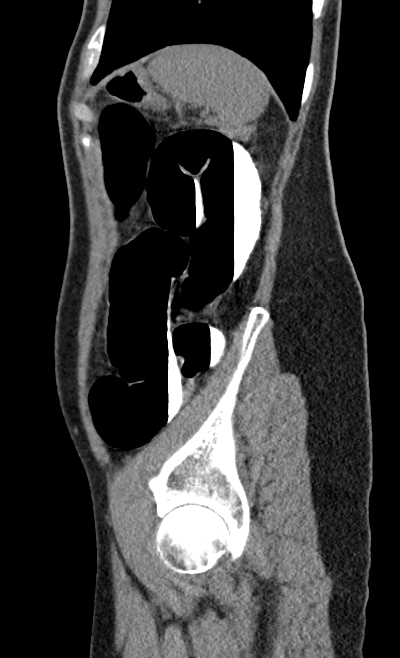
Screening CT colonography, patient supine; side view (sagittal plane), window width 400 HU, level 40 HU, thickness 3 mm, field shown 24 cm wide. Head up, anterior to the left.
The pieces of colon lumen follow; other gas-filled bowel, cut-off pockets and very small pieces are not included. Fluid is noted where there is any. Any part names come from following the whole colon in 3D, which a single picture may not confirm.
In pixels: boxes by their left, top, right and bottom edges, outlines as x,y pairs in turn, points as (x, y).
The plane lies 9 cm left of the midline. 3 separate pieces of colon lumen.
1. Colonic loop: outline (149,230,174,236,186,251,182,270,178,275,167,276,164,318,171,348,175,348,175,332,188,324,213,327,222,336,223,344,214,363,196,369,192,375,183,371,185,352,172,351,179,400,170,421,157,428,145,442,123,447,109,442,99,430,90,398,93,387,102,378,121,381,127,401,133,400,132,386,148,383,145,377,128,379,112,363,108,331,114,261,122,248); 3.7 cm wide; 10% of it is fluid, contrast-tagged, about 1500 HU, up to 12 mm deep, fluid at (l=207, t=327, r=223, b=364) and (l=161, t=345, r=179, b=426).
2. Colonic loop: (l=101, t=106, r=148, b=204); 2.8 cm wide.
3. Colonic loop: outline (190,131,212,131,237,144,248,156,259,183,259,226,241,270,224,288,196,304,186,295,187,282,194,259,193,238,209,220,202,179,213,158,206,155,194,172,173,159,181,174,198,188,200,217,188,233,177,233,159,224,148,187,154,156,161,144); 3.4 cm wide; about 25% fluid, contrast-tagged, about 1540 HU, up to 18 mm deep, fluid at (l=230, t=142, r=259, b=280) and (l=194, t=188, r=200, b=225).